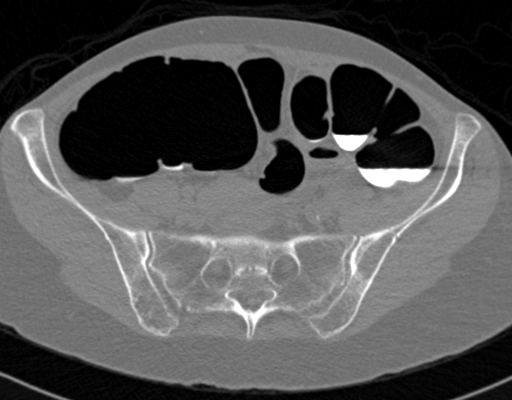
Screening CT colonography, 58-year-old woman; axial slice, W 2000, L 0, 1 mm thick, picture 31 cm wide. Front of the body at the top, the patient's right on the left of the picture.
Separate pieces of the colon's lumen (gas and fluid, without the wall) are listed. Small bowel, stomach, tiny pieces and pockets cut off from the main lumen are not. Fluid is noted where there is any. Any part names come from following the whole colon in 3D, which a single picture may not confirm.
Pixels: a box is [left, top, right, bottom], an outline [x, y, x, y, ...], a point [x, y].
Patient supine (lying on the back): fluid settles along the back wall.
Level: about 6 cm below the iliac crests. 3 separate pieces of colon lumen.
| Part | Side | Place | Width | Content |
| --- | --- | --- | --- | --- |
| loop of colon | on the patient's right | [60, 57, 256, 181] | 6.2 cm | a little fluid, contrast-tagged, about 550 HU, up to 5 mm deep, fluid at [163, 162, 187, 170] and [117, 176, 139, 181] |
| loop of colon | on the patient's left | [291, 76, 327, 138] | 2.2 cm | gas |
| loop of colon | on the patient's left | [331, 65, 433, 186] | 3.2 cm | about 15% fluid, contrast-tagged, about 1560 HU, up to 13 mm deep, fluid at [334, 134, 366, 149] and [360, 165, 429, 186] |